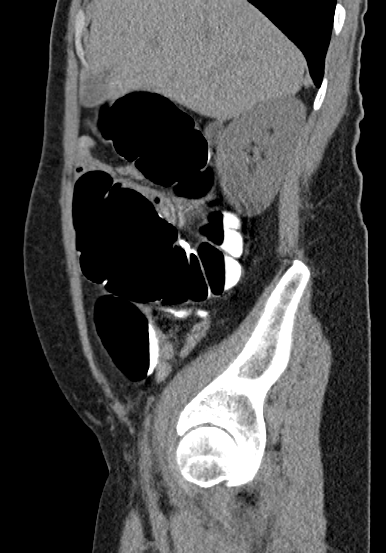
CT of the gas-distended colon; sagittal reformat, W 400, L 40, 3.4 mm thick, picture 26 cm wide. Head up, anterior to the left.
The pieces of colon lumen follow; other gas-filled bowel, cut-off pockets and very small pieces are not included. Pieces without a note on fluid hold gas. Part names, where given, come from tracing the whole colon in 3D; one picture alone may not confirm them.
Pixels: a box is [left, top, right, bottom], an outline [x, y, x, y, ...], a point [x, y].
The fluid lies against the back wall of the bowel, so the patient is supine (lying on the back).
The plane lies 7 cm right of the midline. Colon lumen: 5 pieces.
| Part | Place | Width | Content |
| --- | --- | --- | --- |
| cecum-ascending junction | outline [93, 172, 104, 173, 110, 179, 97, 208, 105, 206, 122, 189, 129, 189, 141, 195, 158, 218, 174, 229, 171, 253, 176, 248, 183, 249, 176, 241, 187, 242, 193, 250, 182, 250, 187, 271, 190, 275, 193, 254, 205, 285, 204, 298, 193, 298, 189, 290, 180, 301, 139, 301, 108, 289, 108, 277, 95, 281, 84, 273, 83, 251, 77, 244, 74, 197, 78, 180] | 5.5 cm | a little fluid, tagged bright, near 760 HU, up to 12 mm deep, fluid at [176, 240, 193, 250] |
| transverse colon | [96, 299, 157, 376] | 3.2 cm | 10% of it is fluid, tagged bright, near 590 HU, up to 8 mm deep, fluid at [146, 322, 157, 373] |
| hepatic flexure running into the ascending colon | outline [136, 93, 165, 99, 190, 118, 192, 131, 209, 143, 209, 157, 197, 169, 208, 176, 202, 191, 182, 193, 177, 188, 179, 179, 170, 184, 155, 181, 138, 168, 140, 154, 130, 160, 119, 153, 113, 138, 106, 137, 102, 128, 105, 112] | 4.1 cm | almost all gas |
| cecum-ascending junction | [199, 244, 241, 292] | 2.2 cm | 45% of it is fluid, tagged bright, near 410 HU, up to 14 mm deep, fluid at [221, 250, 241, 289] |
| cecum-ascending junction | [207, 213, 241, 246] | 1.5 cm | 70% of it is fluid, tagged bright, near 410 HU, up to 15 mm deep, fluid at [220, 213, 241, 246] |